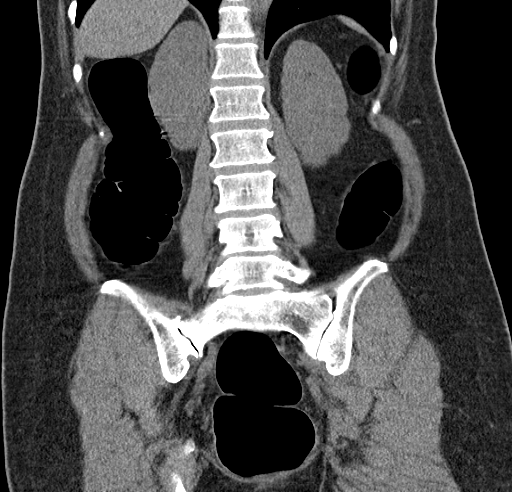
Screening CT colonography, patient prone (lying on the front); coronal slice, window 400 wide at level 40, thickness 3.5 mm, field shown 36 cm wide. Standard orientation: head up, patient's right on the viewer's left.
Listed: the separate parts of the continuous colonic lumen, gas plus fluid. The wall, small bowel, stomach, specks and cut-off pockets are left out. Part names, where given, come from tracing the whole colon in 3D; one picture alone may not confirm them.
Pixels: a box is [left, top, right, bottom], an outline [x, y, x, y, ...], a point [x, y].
4 separate pieces of colon lumen.
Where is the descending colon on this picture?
On the patient's left, [339, 165, 399, 244], 3.0 cm wide, gas only; descending colon running into the left colic (splenic) flexure, on the patient's left, [350, 51, 377, 89], 1.9 cm wide, filled with gas.
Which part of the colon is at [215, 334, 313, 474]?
Rectum, 4.9 cm wide, no fluid.
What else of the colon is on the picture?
Right colic (hepatic) flexure running into the ascending colon, on the patient's right, [90, 59, 180, 262], 3.9 cm wide, no fluid.